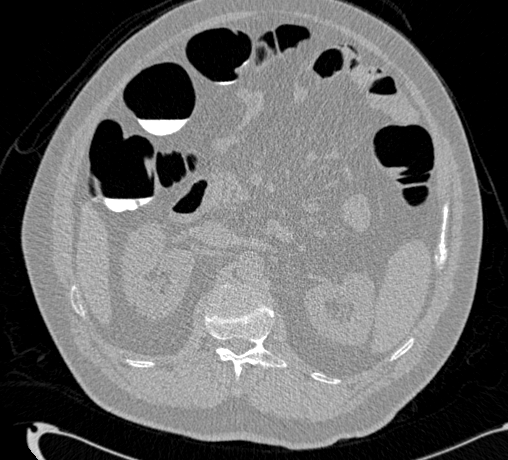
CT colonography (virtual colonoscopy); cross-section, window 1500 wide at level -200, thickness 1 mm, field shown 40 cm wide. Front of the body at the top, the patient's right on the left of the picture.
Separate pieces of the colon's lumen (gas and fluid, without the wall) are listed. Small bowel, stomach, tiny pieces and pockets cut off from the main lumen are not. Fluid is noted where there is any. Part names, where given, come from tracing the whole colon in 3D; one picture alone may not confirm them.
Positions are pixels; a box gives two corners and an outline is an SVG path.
The fluid lies against the back wall of the bowel, so the patient is supine (lying on the back).
The slice lies about 11 cm above the top of the iliac crests. Colon lumen: 6 pieces.
Ascending colon, on the patient's right, at x1=89 y1=120 x2=153 y2=211: 3.8 cm wide, 10% of it is fluid, tagged (1020 HU), up to 13 mm deep, fluid at x1=104 y1=195 x2=151 y2=211. Transverse colon, on the patient's right, at x1=124 y1=63 x2=194 y2=134: 4.9 cm wide, 15% of it is fluid, tagged (1020 HU), up to 13 mm deep, fluid at x1=139 y1=118 x2=187 y2=134. Ascending colon, on the patient's right, at x1=156 y1=152 x2=184 y2=186: 2.0 cm wide. Transverse colon, near the midline, at x1=186 y1=28 x2=250 y2=80: 3.7 cm wide, gas-filled; some tagged residue lies along the wall. Descending colon, on the patient's left, at x1=374 y1=125 x2=433 y2=183: 3.2 cm wide. Descending colon, on the patient's left, at x1=403 y1=186 x2=427 y2=205: 1.4 cm wide.